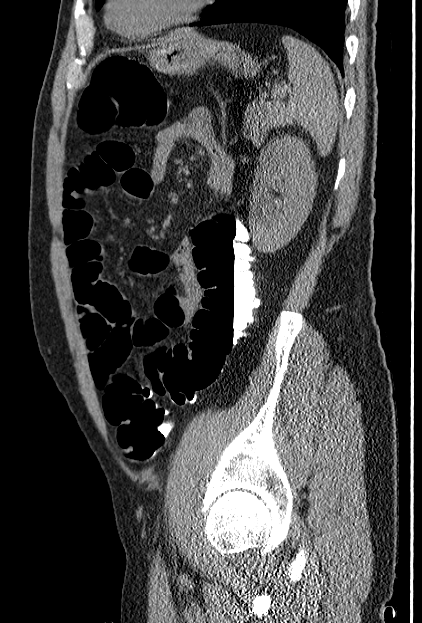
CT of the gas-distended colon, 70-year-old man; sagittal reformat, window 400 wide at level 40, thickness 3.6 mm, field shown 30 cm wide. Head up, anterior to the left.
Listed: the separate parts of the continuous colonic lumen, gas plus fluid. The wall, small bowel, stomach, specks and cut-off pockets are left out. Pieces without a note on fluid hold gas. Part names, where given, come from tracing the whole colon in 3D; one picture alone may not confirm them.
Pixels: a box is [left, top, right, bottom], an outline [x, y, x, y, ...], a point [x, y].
The fluid lies against the posterior wall of the bowel, so the patient is supine (face up).
The plane lies 8 cm left of the midline. 4 separate pieces of colon lumen.
Transverse colon at [79, 114, 105, 131]: 0.7 cm wide. Transverse colon at [80, 58, 165, 124]: 2.9 cm wide. Sigmoid colon at outline [117, 378, 127, 378, 139, 386, 138, 391, 131, 390, 129, 394, 132, 397, 141, 397, 141, 405, 151, 401, 153, 407, 148, 411, 151, 414, 163, 411, 161, 420, 156, 422, 153, 428, 163, 437, 148, 456, 133, 457, 135, 444, 130, 441, 121, 446, 119, 442, 118, 434, 127, 432, 126, 428, 120, 428, 129, 426, 132, 423, 131, 417, 122, 418, 117, 423, 106, 417, 104, 396, 110, 392, 108, 389]: 2.1 cm wide, gas, with bright residue at its wall. Descending colon near the sigmoid colon at outline [219, 218, 237, 221, 246, 231, 247, 269, 258, 303, 222, 355, 214, 379, 194, 389, 191, 399, 177, 390, 183, 396, 179, 403, 165, 384, 166, 371, 154, 363, 159, 393, 145, 364, 160, 352, 169, 351, 173, 360, 177, 345, 184, 346, 188, 362, 193, 360, 191, 336, 200, 331, 194, 318, 201, 310, 212, 311, 203, 299, 218, 285, 201, 284, 199, 274, 208, 266, 197, 266, 193, 250, 199, 246, 192, 231, 206, 221, 218, 226]: 3.2 cm wide, fluid fills about 20%, tagged (1200 HU), up to 20 mm deep, fluid at [231, 221, 258, 344].